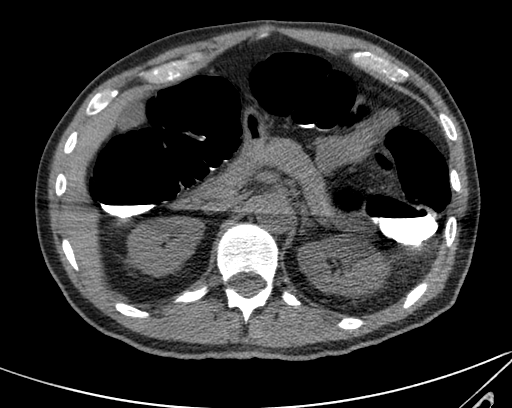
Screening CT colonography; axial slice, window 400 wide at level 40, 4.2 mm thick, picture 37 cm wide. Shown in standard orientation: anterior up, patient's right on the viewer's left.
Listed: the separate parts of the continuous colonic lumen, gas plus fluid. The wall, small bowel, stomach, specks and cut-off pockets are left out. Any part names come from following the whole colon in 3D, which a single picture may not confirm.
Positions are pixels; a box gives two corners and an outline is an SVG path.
Patient supine (face up): fluid settles along the back wall.
The slice lies about 14 cm above the iliac crests. Colon lumen: 6 pieces.
1. Loop of colon, on the patient's right: outline M201 77L223 79L237 96L240 133L224 139L238 141L235 149L213 166L199 155L207 169L205 173L200 177L191 173L192 182L188 184L178 175L175 194L155 201L156 205L140 213L122 217L105 210L95 172L101 155L115 138L120 137L122 146L128 149L129 133L140 137L141 131L152 130L166 151L169 145L164 133L201 143L210 139L188 125L179 129L165 126L158 95Z; 4.7 cm wide; fluid fills about 5%, contrast-tagged, about 870 HU, up to 13 mm deep, fluid at x1=101 y1=200 x2=157 y2=217.
2. Loop of colon, on the patient's right: x1=149 y1=103 x2=158 y2=123; 0.5 cm wide; no fluid.
3. Loop of colon, near the midline: x1=253 y1=67 x2=260 y2=92; 0.4 cm wide; gas-filled, no fluid.
4. Loop of colon, on the patient's left: x1=261 y1=54 x2=353 y2=126; 3.7 cm wide; gas only.
5. Loop of colon, on the patient's left: x1=370 y1=201 x2=435 y2=243; 2.3 cm wide; about 75% fluid, tagged bright, near 1130 HU, up to 23 mm deep, fluid at x1=373 y1=212 x2=435 y2=243.
6. Loop of colon, on the patient's left: outline M399 129L422 136L442 159L449 193L442 208L438 210L417 196L411 198L404 189L396 157L388 143L389 136Z; 3.3 cm wide; gas only.